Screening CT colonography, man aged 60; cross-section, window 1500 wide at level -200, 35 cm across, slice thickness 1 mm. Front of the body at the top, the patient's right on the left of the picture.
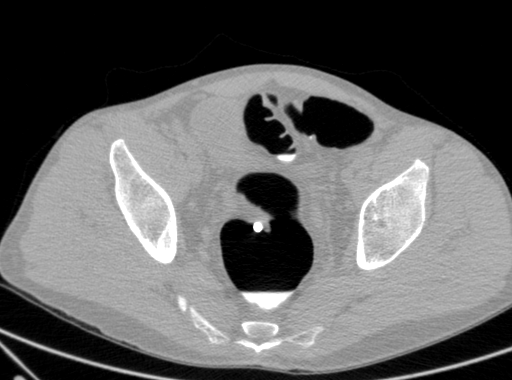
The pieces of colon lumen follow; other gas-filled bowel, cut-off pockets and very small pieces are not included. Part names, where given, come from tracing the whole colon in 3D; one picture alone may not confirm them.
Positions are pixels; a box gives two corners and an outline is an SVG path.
The fluid lies against the back wall of the bowel, so the patient is supine (lying on the back).
The slice lies about 12 cm below the top of the iliac crests. 3 separate pieces of colon lumen.
1. Rectosigmoid region, near the midline: outline M257 174L282 177L294 187L295 208L288 212L304 229L312 246L309 268L292 293L273 309H263L244 298L225 266L221 244L223 227L234 220L251 225L254 236L262 231L271 232L270 222L275 215L238 187L242 179Z; 4.7 cm wide; fluid fills about 10%, tagged (700 HU), up to 15 mm deep, fluid at x1=241 y1=288 x2=292 y2=309.
2. Sigmoid colon, near the midline: outline M255 96H259L261 106L271 113V115L264 116L263 120L266 122L273 120L282 126L283 131L277 136L280 139L286 136L289 137L291 142L283 152L290 153L293 150L296 157L292 161L279 160L263 144L252 140L249 136L245 122V112L248 103Z; 1.6 cm wide; fluid fills about 10%, contrast-tagged, about 610 HU, up to 8 mm deep, fluid at x1=275 y1=151 x2=296 y2=161.
3. Sigmoid colon, on the patient's left: outline M311 97L335 101L362 114L372 124L368 135L359 142L338 147L324 145L314 132L308 134L298 129L289 113V107L301 115L304 103Z; 3.0 cm wide; gas only.
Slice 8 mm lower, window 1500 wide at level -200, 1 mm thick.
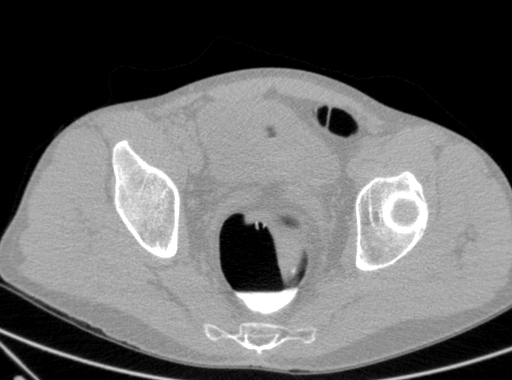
3 separate pieces of colon lumen.
1. Rectum, near the midline: outline M239 214L243 225H253L258 231L261 224V228L267 230L281 281L277 290L292 291V298L277 312H252L237 297L236 289L223 271L221 231L225 221Z; 3.7 cm wide; fluid fills about 25%, tagged bright, near 740 HU, up to 18 mm deep, fluid at x1=236 y1=289 x2=292 y2=314.
2. Sigmoid colon, on the patient's left: x1=318 y1=107 x2=326 y2=124; 0.5 cm wide; filled with gas.
3. Sigmoid colon, on the patient's left: x1=329 y1=109 x2=355 y2=135; 1.5 cm wide; filled with gas.
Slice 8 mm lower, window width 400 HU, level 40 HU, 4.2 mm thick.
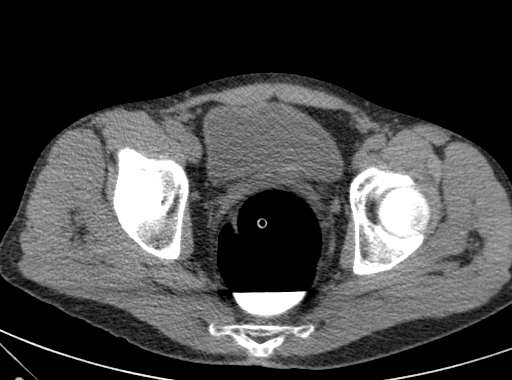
The open lumen of the colon shows in one place.
1. Rectum, near the midline: x1=219 y1=193 x2=318 y2=316; 5.7 cm wide; about 15% fluid, contrast-tagged, about 710 HU, up to 20 mm deep, fluid at x1=233 y1=288 x2=305 y2=316.